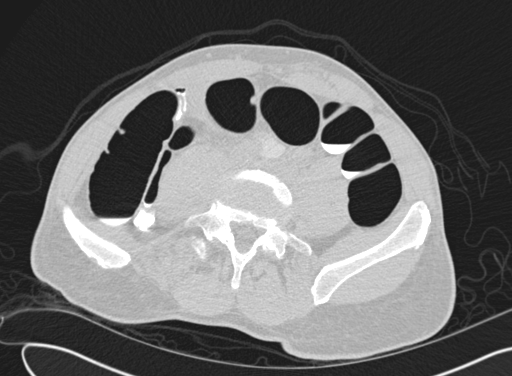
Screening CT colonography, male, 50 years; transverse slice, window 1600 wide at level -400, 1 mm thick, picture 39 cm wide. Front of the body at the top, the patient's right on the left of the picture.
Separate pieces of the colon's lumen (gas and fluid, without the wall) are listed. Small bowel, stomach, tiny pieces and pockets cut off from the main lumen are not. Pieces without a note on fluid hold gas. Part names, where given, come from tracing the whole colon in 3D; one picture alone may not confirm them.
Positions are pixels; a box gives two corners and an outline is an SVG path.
Position: supine (lying on the back), as the fluid layers on the posterior side.
The slice lies about 2 cm below the top of the iliac crests. The open lumen of the colon shows in 9 places.
| Part | Side | Place | Width | Content |
| --- | --- | --- | --- | --- |
| cecum near the ascending colon | on the patient's right | outline M160 91L173 94L176 107L171 131L161 141L132 213L135 223L101 222L90 200L95 165L103 152L110 153L108 146L114 134L126 132L120 126L125 118L142 101Z | 4.1 cm | 5% of it is fluid, tagged bright, near 520 HU, up to 8 mm deep, fluid at x1=97 y1=215 x2=135 y2=225 |
| cecum | on the patient's right | outline M165 151H168L170 153L169 158L161 168L157 181L156 194L152 201L147 202L145 200L147 193L159 169V165Z | 0.6 cm | gas, with bright residue at its wall |
| upper cecum or lowest ascending colon | on the patient's right | x1=169 y1=127 x2=192 y2=148 | 1.3 cm | gas |
| sigmoid colon | near the midline | x1=206 y1=79 x2=255 y2=131 | 3.2 cm | gas |
| sigmoid colon | on the patient's left | x1=261 y1=87 x2=318 y2=144 | 3.8 cm | gas |
| sigmoid colon | on the patient's left | outline M351 107L362 110L370 118L373 127L349 142L343 151L332 153L322 145L323 130L330 122Z | 2.2 cm | fluid fills about 15%, tagged (900 HU), up to 9 mm deep, fluid at x1=322 y1=142 x2=348 y2=153 |
| sigmoid colon | on the patient's left | x1=324 y1=103 x2=338 y2=117 | 0.7 cm | gas |
| junction of the sigmoid and descending colon | on the patient's left | outline M373 134L380 137L389 154V158L358 170L356 174L350 177L345 176L342 173V163L345 154Z | 2.1 cm | 10% of it is fluid, tagged bright, near 800 HU, up to 8 mm deep, fluid at x1=342 y1=168 x2=357 y2=177 |
| junction of the sigmoid and descending colon | on the patient's left | x1=348 y1=164 x2=400 y2=225 | 3.5 cm | gas |